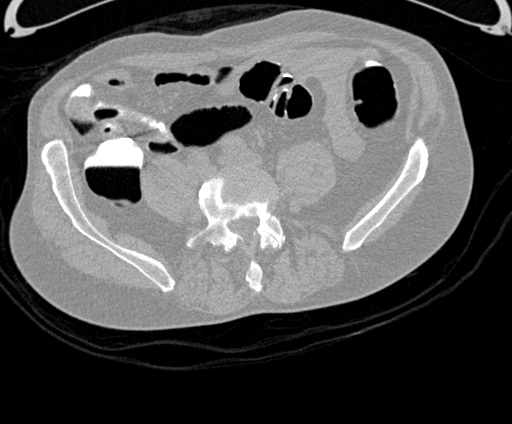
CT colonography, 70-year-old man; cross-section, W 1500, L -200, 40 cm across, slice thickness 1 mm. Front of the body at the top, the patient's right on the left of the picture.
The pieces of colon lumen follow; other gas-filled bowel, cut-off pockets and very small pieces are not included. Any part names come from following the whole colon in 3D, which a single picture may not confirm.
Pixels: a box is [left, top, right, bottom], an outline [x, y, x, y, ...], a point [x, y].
Patient prone: fluid settles along the front wall.
Level: about 3 cm below the iliac crests. Colon lumen: 5 pieces.
Cecum, on the patient's right, at [85, 138, 140, 201]: 4.0 cm wide, about 45% fluid, tagged bright, near 850 HU, up to 25 mm deep, fluid at [85, 138, 140, 169]. Sigmoid colon, near the midline, at [240, 61, 279, 100]: 2.2 cm wide, gas-filled, no fluid. Sigmoid colon, on the patient's left, at [275, 92, 285, 116]: 0.6 cm wide, gas, with bright residue at its wall. Sigmoid colon, on the patient's left, at [287, 85, 311, 117]: 1.7 cm wide, gas only. Sigmoid colon, on the patient's left, at [353, 61, 396, 126]: 2.8 cm wide, 5% of it is fluid, contrast-tagged, about 890 HU, up to 5 mm deep, fluid at [366, 61, 379, 67].